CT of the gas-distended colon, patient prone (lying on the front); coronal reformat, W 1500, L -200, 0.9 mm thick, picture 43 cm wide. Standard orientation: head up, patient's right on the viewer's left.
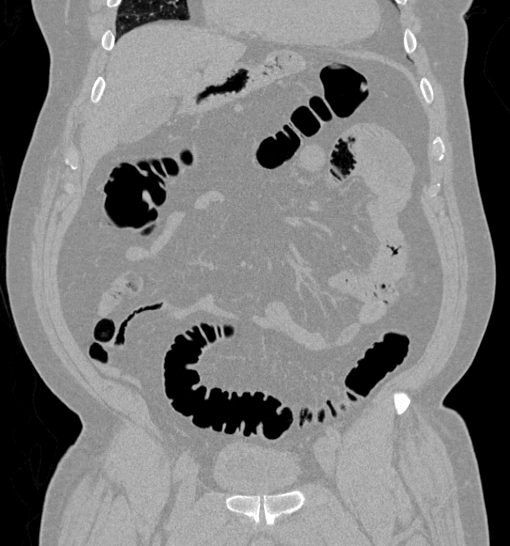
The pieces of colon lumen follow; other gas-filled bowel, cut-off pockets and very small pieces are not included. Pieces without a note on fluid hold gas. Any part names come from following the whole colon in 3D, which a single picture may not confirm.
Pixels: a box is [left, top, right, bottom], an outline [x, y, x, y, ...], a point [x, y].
Colon lumen: 11 pieces.
1. Transverse colon running into the right colic (hepatic) flexure, on the patient's right: [104, 162, 165, 227]; 3.1 cm wide.
2. Transverse colon, on the patient's right: [152, 161, 164, 176]; 0.5 cm wide.
3. Transverse colon, on the patient's right: [162, 159, 177, 174]; 0.9 cm wide.
4. Sigmoid colon, on the patient's right: outline [195, 326, 205, 344, 199, 348, 197, 360, 184, 365, 198, 376, 190, 389, 205, 387, 205, 400, 214, 388, 227, 392, 229, 400, 233, 392, 238, 398, 244, 393, 252, 397, 257, 392, 264, 401, 269, 396, 276, 399, 280, 403, 276, 414, 287, 408, 292, 419, 277, 437, 264, 434, 261, 420, 255, 433, 244, 434, 243, 419, 229, 433, 225, 431, 225, 421, 220, 430, 211, 425, 200, 427, 193, 422, 192, 413, 186, 415, 175, 409, 174, 399, 166, 393, 165, 358, 176, 336, 193, 340, 186, 332, 193, 333]; 2.5 cm wide.
5. Transverse colon, on the patient's right: [181, 151, 191, 163]; 0.8 cm wide.
6. Sigmoid colon, on the patient's right: [201, 324, 215, 341]; 0.8 cm wide.
7. Transverse colon, near the midline: outline [285, 125, 298, 137, 299, 145, 290, 157, 285, 159, 282, 163, 270, 168, 262, 165, 257, 158, 257, 151, 261, 143, 268, 137, 272, 137, 276, 140, 276, 134, 279, 132, 289, 138, 290, 135, 284, 129]; 2.2 cm wide.
8. Transverse colon, on the patient's left: outline [302, 106, 308, 109, 319, 124, 319, 127, 316, 132, 310, 135, 306, 135, 302, 132, 291, 119, 293, 113, 299, 107]; 1.7 cm wide.
9. Transverse colon, on the patient's left: outline [313, 97, 319, 98, 324, 103, 330, 114, 330, 118, 323, 119, 313, 109, 310, 105, 310, 100]; 1.1 cm wide.
10. Splenic flexure running into the transverse colon, on the patient's left: [320, 66, 367, 116]; 3.0 cm wide.
11. Sigmoid-descending junction, on the patient's left: outline [387, 334, 405, 336, 408, 340, 406, 353, 401, 362, 392, 370, 388, 370, 365, 396, 359, 394, 346, 384, 347, 376, 353, 368, 359, 365, 358, 361, 365, 357, 366, 352, 372, 349, 375, 343, 382, 342]; 2.5 cm wide.